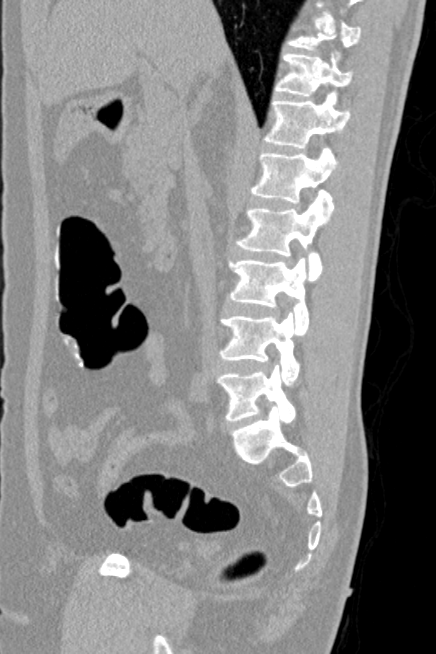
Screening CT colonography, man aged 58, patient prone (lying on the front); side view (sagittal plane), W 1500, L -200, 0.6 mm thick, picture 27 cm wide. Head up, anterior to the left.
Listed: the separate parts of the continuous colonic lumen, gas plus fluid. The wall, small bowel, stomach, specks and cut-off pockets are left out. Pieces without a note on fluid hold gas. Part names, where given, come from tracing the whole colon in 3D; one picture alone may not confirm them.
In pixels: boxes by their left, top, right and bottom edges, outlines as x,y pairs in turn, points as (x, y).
The plane lies 2 cm right of the midline. Colon lumen: 4 pieces.
1. Colon: outline (70,217,93,223,108,241,112,260,119,269,118,280,104,289,106,295,120,289,124,297,110,318,110,327,118,327,127,305,142,313,147,326,139,345,115,351,100,368,85,366,77,339,62,332,57,322,57,316,67,311,55,297,57,228); 3.5 cm wide; about 5% fluid, tagged (260 HU), up to 4 mm deep, fluid at (l=54, t=227, r=60, b=270) and (l=55, t=279, r=60, b=302).
2. Colon: outline (146,475,159,475,164,479,178,479,187,483,188,490,182,497,179,508,175,510,172,518,169,518,162,509,156,508,153,494,145,488,141,508,146,518,137,521,127,518,123,526,119,526,106,509,107,496,114,493,122,484,130,483,133,478); 1.9 cm wide.
3. Colon: outline (194,488,202,491,202,500,205,504,208,504,215,497,219,501,229,502,235,507,238,519,234,526,230,529,205,532,195,531,186,526,183,519,189,508,191,491); 1.8 cm wide.
4. Rectum: outline (251,555,260,555,263,559,261,565,256,570,251,571,246,575,245,573,243,573,242,575,235,576,228,575,227,571,233,572,234,571,231,569,234,568,236,564,238,564,243,558,246,558,247,556); 1.0 cm wide.